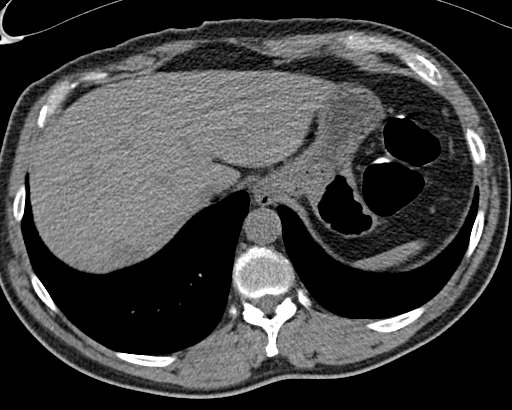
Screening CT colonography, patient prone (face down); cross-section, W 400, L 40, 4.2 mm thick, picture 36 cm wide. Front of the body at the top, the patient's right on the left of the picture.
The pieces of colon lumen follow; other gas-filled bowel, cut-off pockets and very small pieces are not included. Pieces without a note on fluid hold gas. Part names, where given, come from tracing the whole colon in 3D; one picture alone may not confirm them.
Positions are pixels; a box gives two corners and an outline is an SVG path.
Height: about 20 cm above the iliac crests. The open lumen of the colon shows in 2 places.
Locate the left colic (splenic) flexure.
On the patient's left, x1=385 y1=119 x2=438 y2=164, 2.4 cm wide.
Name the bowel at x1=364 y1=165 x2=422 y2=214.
Descending colon near the left colic (splenic) flexure, 3.1 cm wide.